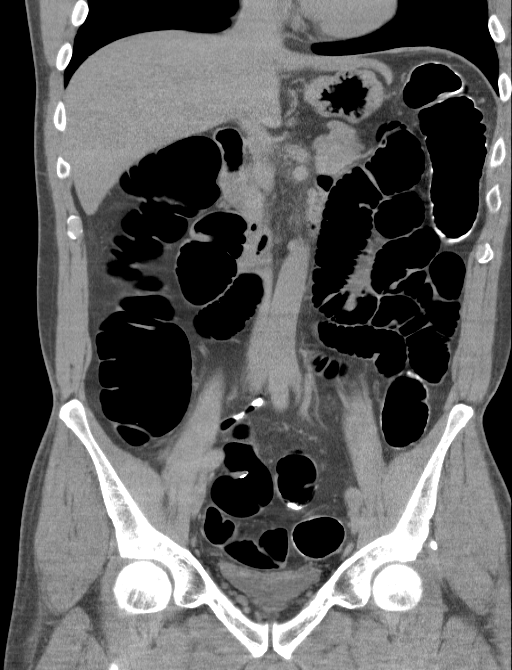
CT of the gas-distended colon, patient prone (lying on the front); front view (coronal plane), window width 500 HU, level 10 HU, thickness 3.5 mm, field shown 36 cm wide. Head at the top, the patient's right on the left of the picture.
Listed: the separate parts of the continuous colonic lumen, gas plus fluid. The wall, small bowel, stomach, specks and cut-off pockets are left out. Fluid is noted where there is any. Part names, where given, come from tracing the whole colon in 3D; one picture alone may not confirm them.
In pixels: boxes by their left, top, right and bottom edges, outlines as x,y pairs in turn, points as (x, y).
11 separate pieces of colon lumen.
1. Ascending colon near the cecum, on the patient's right: (l=97, t=320, r=189, b=434); 5.0 cm wide.
2. Ascending colon, on the patient's right: outline (153,296,159,297,165,302,170,311,168,317,161,318,146,315,146,318,155,321,152,324,113,317,119,312,133,312,124,307,124,303,128,300); 1.4 cm wide.
3. Cecum, on the patient's right: (l=120, t=427, r=146, b=443); 0.8 cm wide.
4. Transverse colon, on the patient's right: outline (152,204,175,207,176,209,192,211,192,213,186,215,170,210,170,214,184,220,184,228,179,235,170,239,162,238,153,233,149,234,148,237,155,244,148,247,127,228,126,222,130,216,137,213,144,218,145,207); 1.9 cm wide.
5. Transverse colon running into the right colic (hepatic) flexure, on the patient's right: (l=131, t=138, r=219, b=206); 3.9 cm wide.
6. Sigmoid colon, near the midline: outline (233,443,241,444,252,452,267,472,271,483,269,499,264,504,258,499,254,504,256,511,250,514,230,513,213,497,214,485,222,477,234,482,244,479,250,473,248,468,233,468,227,463,227,447); 2.4 cm wide.
7. Sigmoid colon, near the midline: (l=278, t=457, r=314, b=499); 1.9 cm wide.
8. Sigmoid colon, on the patient's left: (l=294, t=518, r=342, b=556); 2.5 cm wide.
9. Sigmoid-descending junction, on the patient's left: (l=383, t=378, r=426, b=445); 2.9 cm wide; gas-filled; some tagged residue lies along the wall.
10. Left colic (splenic) flexure, on the patient's left: outline (430,64,447,68,457,77,459,86,442,90,427,102,418,106,411,106,405,99,407,85,412,82,412,75,418,67); 2.2 cm wide; gas-filled; some tagged residue lies along the wall.
11. Descending colon near the left colic (splenic) flexure, on the patient's left: (l=421, t=98, r=485, b=242); 3.8 cm wide; under 5% fluid, tagged (430 HU), fluid at (l=438, t=230, r=470, b=242).